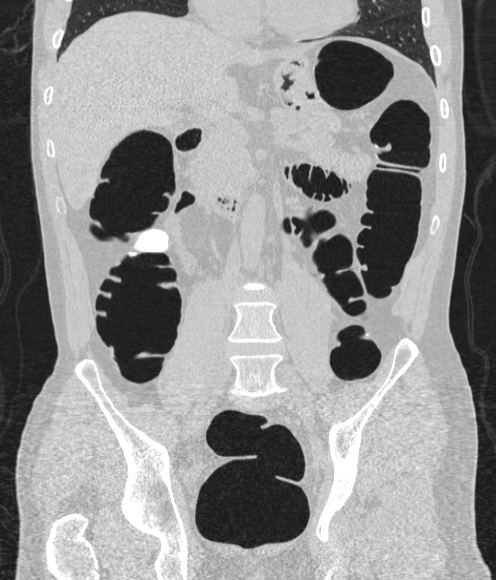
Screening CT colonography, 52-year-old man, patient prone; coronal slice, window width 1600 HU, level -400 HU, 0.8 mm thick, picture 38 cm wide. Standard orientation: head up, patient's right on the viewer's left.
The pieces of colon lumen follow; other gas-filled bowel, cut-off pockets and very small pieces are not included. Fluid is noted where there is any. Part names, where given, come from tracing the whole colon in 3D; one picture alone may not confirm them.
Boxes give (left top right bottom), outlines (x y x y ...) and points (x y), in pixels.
The open lumen of the colon shows in 10 places.
Transverse colon running into the hepatic flexure, on the patient's right, at (90 130 174 240): 5.0 cm wide. Ascending colon, on the patient's right, at (96 252 180 383): 5.3 cm wide, under 5% fluid, tagged (330 HU), fluid at (127 252 139 257). Ascending colon, on the patient's right, at (135 229 167 251): 1.7 cm wide, fluid-filled, almost no gas, tagged (1390 HU). Rectum near the sigmoid colon, across the midline, at (196 411 308 547): 6.2 cm wide. Sigmoid colon, on the patient's left, at outline (319 211 327 211 330 213 334 218 334 224 322 231 316 232 312 230 309 234 310 243 306 246 302 239 304 230 301 228 296 233 296 226 293 223 292 219 295 218 305 222 310 216): 1.5 cm wide. Sigmoid colon, on the patient's left, at outline (336 235 342 235 349 242 351 263 334 272 340 274 351 271 362 289 362 294 351 295 347 299 348 304 362 301 365 305 361 312 354 315 346 312 330 293 324 282 325 273 318 269 314 259 319 243 327 242): 2.3 cm wide. Splenic flexure, on the patient's left, at (315 41 392 109): 4.9 cm wide. Sigmoid-descending junction, on the patient's left, at (330 326 380 379): 3.0 cm wide. Descending colon, on the patient's left, at (357 170 420 297): 3.8 cm wide. Descending colon, on the patient's left, at (370 101 429 166): 3.5 cm wide.